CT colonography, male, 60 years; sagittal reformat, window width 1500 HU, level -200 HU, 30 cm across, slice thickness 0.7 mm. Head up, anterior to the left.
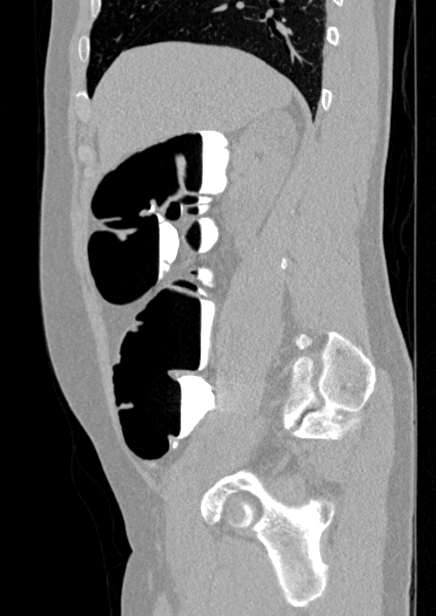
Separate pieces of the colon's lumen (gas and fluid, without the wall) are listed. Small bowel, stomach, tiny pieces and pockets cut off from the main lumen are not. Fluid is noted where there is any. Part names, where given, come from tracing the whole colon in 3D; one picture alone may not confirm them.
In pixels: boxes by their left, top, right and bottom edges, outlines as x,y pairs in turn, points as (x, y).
Position: supine (lying on the back), as the fluid layers on the posterior side.
The plane lies 5 cm right of the midline. 5 separate pieces of colon lumen.
Transverse colon running into the right colic (hepatic) flexure at outline (199,131,216,131,226,139,224,188,210,192,205,202,182,202,187,196,198,198,200,191,187,189,187,160,182,152,175,152,176,190,159,205,155,198,150,198,148,209,143,207,137,213,142,218,154,214,174,228,178,241,174,258,161,278,136,299,124,303,105,299,90,267,91,235,105,231,124,241,138,228,118,229,106,224,121,220,120,216,95,216,92,200,99,184,106,174,136,153): 4.1 cm wide, about 20% fluid, tagged (950 HU), up to 23 mm deep, fluid at (l=196, t=131, r=228, b=203) and (l=157, t=217, r=178, b=279). Stretch from the ascending colon to the cecum at (l=113, t=289, r=214, b=458): 4.6 cm wide, fluid fills about 20%, contrast-tagged, about 1500 HU, up to 26 mm deep, fluid at (l=197, t=290, r=214, b=369), (l=177, t=378, r=214, b=437) and (l=168, t=442, r=177, b=448). Right colic (hepatic) flexure at (l=166, t=201, r=179, b=219): 0.9 cm wide. Ascending colon at (l=174, t=281, r=196, b=289): 0.4 cm wide. Ascending colon at (l=186, t=220, r=217, b=251): 1.8 cm wide, fluid fills about 65%, contrast-tagged, about 1040 HU, up to 14 mm deep, fluid at (l=198, t=220, r=217, b=251).